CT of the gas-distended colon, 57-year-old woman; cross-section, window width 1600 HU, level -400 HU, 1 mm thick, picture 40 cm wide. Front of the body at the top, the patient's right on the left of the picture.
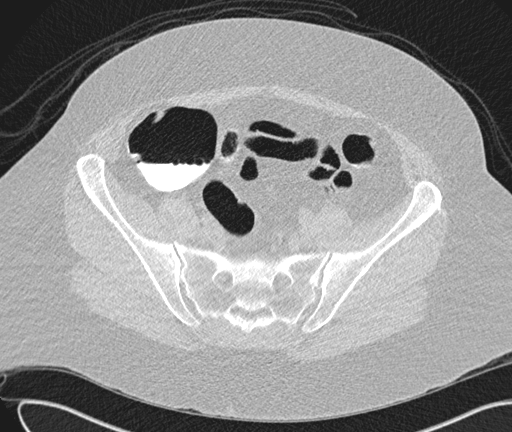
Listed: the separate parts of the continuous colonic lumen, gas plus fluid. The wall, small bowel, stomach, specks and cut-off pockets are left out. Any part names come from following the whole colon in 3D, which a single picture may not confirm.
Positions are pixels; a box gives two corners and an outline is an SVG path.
Position: supine, as the fluid layers on the back side.
Height: about 5 cm below the top of the iliac crests. The open lumen of the colon shows in 3 places.
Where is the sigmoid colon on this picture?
Near the midline, outline M215 181L221 183L233 194L237 204H245L253 214L252 226L245 233L232 232L224 227L207 207L203 191L206 186Z, 2.2 cm wide, no fluid.
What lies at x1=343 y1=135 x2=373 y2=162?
Sigmoid-descending junction, 2.0 cm wide, no fluid.
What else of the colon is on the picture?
Cecum near the ascending colon, on the patient's right, x1=129 y1=107 x2=216 y2=190, 5.3 cm wide, fluid fills about 25%, tagged (1000 HU), up to 23 mm deep, fluid at x1=138 y1=161 x2=208 y2=190.